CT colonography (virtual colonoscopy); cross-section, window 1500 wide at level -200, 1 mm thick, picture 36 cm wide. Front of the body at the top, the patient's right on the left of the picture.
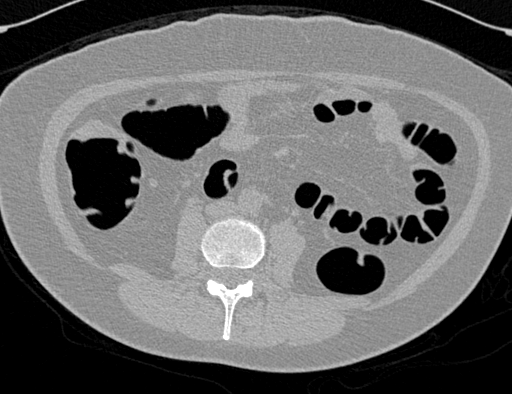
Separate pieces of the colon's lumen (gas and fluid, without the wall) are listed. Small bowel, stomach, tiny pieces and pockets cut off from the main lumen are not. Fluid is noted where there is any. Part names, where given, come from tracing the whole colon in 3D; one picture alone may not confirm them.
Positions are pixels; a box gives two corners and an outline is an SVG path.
Patient prone: fluid settles along the front wall.
Height: about 4 cm above the top of the iliac crests. 5 separate pieces of colon lumen.
1. Cecum near the ascending colon, on the patient's right: x1=66 y1=121 x2=139 y2=228; 4.0 cm wide; 15% of it is fluid, not tagged, about 40 HU, up to 15 mm deep, fluid at x1=70 y1=121 x2=119 y2=142.
2. Transverse colon, on the patient's right: x1=122 y1=105 x2=227 y2=159; 3.4 cm wide.
3. Descending colon, on the patient's left: x1=317 y1=248 x2=383 y2=293; 2.8 cm wide.
4. Transverse colon, on the patient's left: x1=412 y1=124 x2=427 y2=144; 0.6 cm wide.
5. Transverse colon, on the patient's left: outline M434 129L437 130L439 134L447 135L455 148L453 156L448 161L443 163L434 159L423 148L420 147L422 141Z; 1.9 cm wide.